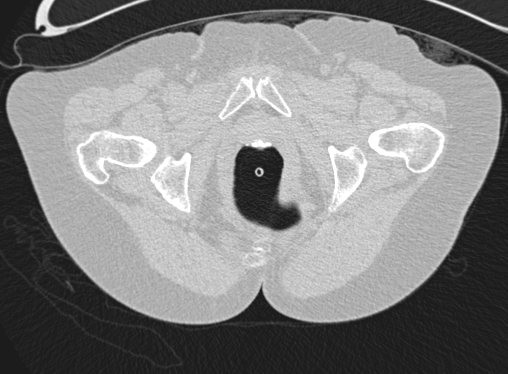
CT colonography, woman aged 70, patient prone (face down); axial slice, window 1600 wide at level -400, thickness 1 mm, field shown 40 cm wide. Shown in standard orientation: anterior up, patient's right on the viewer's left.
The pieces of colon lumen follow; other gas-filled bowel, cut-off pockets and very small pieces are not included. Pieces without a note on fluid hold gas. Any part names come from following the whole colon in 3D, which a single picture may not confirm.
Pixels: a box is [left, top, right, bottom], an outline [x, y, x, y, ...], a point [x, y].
Level: about 15 cm below the iliac crests. The open lumen of the colon shows in one place.
1. Rectum, near the midline: outline [243, 147, 258, 151, 271, 147, 278, 152, 282, 167, 273, 201, 283, 209, 295, 209, 298, 218, 294, 223, 284, 228, 274, 228, 251, 220, 240, 211, 234, 183, 236, 158]; 3.4 cm wide; gas-filled; some tagged residue lies along the wall.